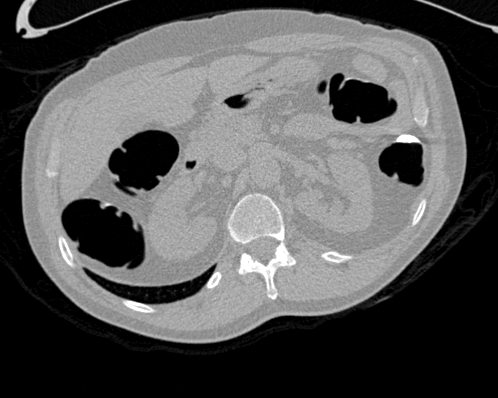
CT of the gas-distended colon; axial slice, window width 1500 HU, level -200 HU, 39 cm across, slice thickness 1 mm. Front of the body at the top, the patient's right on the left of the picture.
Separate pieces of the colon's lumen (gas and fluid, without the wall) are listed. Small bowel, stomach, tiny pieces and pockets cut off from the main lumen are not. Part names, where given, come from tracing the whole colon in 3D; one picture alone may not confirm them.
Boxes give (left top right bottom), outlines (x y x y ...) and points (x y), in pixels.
Position: prone (lying on the front), as the fluid layers on the anterior side.
Height: about 8 cm above the iliac crests. Colon lumen: 4 pieces.
| Part | Side | Place | Width | Content |
| --- | --- | --- | --- | --- |
| right colic (hepatic) flexure running into the ascending colon | on the patient's right | (62 199 143 267) | 3.7 cm | no fluid |
| transverse colon near the right colic (hepatic) flexure | on the patient's right | (109 131 178 194) | 3.5 cm | filled with gas |
| transverse colon | on the patient's left | (330 74 396 122) | 2.8 cm | no fluid |
| descending colon | on the patient's left | (379 134 423 185) | 2.6 cm | about 10% fluid, tagged (1950 HU), up to 8 mm deep, fluid at (395 134 418 143) |